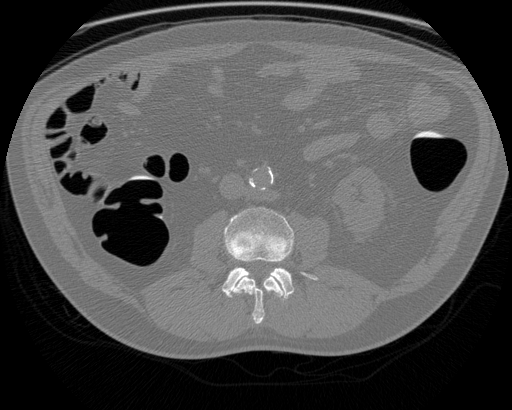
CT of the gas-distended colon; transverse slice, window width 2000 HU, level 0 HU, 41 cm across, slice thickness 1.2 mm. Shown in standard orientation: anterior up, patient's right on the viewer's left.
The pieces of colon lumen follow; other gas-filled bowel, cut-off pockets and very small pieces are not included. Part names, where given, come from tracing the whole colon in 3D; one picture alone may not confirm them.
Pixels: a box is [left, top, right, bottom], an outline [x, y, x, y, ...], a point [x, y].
Position: prone (lying on the front), as the fluid layers on the front side.
Level: about 7 cm above the top of the iliac crests. 2 separate pieces of colon lumen.
1. Ascending colon, on the patient's right: [93, 175, 168, 265]; 4.3 cm wide; under 5% fluid, tagged bright, near 740 HU, up to 5 mm deep, fluid at [130, 175, 151, 180].
2. Descending colon, on the patient's left: [411, 131, 466, 190]; 3.9 cm wide; 10% of it is fluid, tagged (720 HU), up to 6 mm deep, fluid at [415, 131, 447, 138].
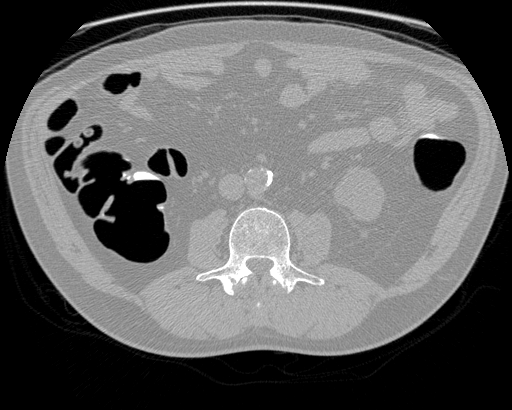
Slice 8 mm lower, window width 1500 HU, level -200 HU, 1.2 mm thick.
The open lumen of the colon shows in 2 places.
1. Ascending colon, on the patient's right: [79, 152, 168, 261]; 4.2 cm wide; under 5% fluid, tagged bright, near 980 HU, up to 9 mm deep, fluid at [132, 172, 157, 182].
2. Descending colon, on the patient's left: [414, 133, 464, 190]; 3.6 cm wide; 5% of it is fluid, tagged bright, near 390 HU, up to 6 mm deep, fluid at [420, 133, 450, 140].
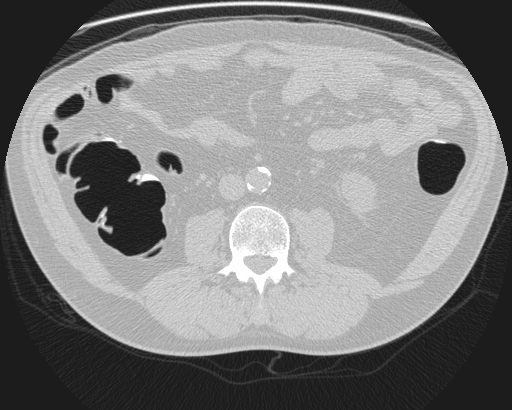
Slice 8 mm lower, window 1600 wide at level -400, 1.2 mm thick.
2 separate pieces of colon lumen.
1. Ascending colon near the cecum, on the patient's right: outline [101, 142, 112, 142, 135, 157, 139, 170, 128, 176, 129, 183, 136, 180, 139, 186, 142, 182, 137, 176, 149, 174, 157, 178, 164, 191, 159, 211, 165, 236, 145, 251, 127, 255, 102, 238, 99, 228, 108, 234, 113, 232, 113, 226, 105, 223, 107, 205, 91, 221, 76, 203, 76, 193, 88, 190, 90, 185, 77, 187, 82, 178, 70, 173, 73, 160, 88, 144]; 4.1 cm wide; a little fluid, contrast-tagged, about 800 HU, up to 7 mm deep, fluid at [137, 174, 157, 182].
2. Descending colon, on the patient's left: [418, 139, 464, 193]; 3.5 cm wide; a little fluid, tagged bright, near 220 HU, up to 4 mm deep, fluid at [431, 139, 446, 143].